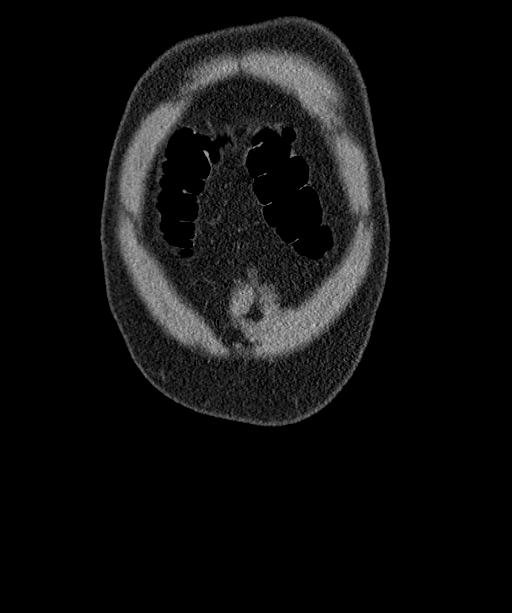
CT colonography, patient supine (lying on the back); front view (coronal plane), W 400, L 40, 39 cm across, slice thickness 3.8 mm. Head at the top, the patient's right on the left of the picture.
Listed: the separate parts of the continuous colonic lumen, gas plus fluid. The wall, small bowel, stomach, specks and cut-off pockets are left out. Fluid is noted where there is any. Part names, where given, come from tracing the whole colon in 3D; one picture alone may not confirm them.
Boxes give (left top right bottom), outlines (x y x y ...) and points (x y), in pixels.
Colon lumen: 2 pieces.
| Part | Side | Place | Width |
| --- | --- | --- | --- |
| transverse colon | on the patient's right | outline (184 131 203 143 205 147 201 146 200 150 208 171 205 176 195 175 202 182 196 193 186 187 179 189 184 196 189 194 194 198 184 202 195 206 192 218 174 219 176 223 188 223 191 226 191 237 179 239 189 244 180 246 168 235 163 197 166 192 166 164 171 162 168 155 170 146) | 2.5 cm |
| transverse colon | near the midline | outline (285 129 294 134 286 143 287 158 300 159 306 169 305 181 296 189 300 192 308 188 315 194 319 209 317 226 327 234 327 242 319 254 312 255 296 247 301 234 285 241 278 233 279 224 271 225 264 213 265 207 275 201 262 202 255 189 255 181 267 176 269 171 252 174 251 151 267 142 266 138 260 138 262 135 281 140) | 3.3 cm |